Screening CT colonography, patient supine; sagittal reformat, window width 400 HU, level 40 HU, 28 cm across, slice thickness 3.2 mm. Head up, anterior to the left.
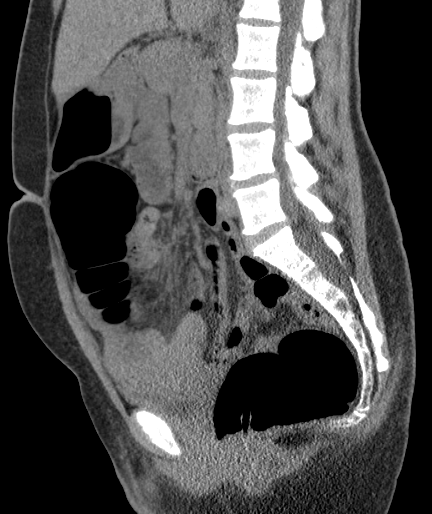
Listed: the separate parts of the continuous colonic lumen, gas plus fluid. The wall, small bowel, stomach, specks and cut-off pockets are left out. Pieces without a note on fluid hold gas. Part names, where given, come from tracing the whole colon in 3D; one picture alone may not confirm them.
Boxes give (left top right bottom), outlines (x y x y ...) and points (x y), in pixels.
The plane lies in the midline. The open lumen of the colon shows in 5 places.
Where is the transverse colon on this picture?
(53 165 135 267), 4.4 cm wide; outline (121 263 124 264 124 272 121 278 92 288 88 291 84 290 79 280 79 272 93 271 94 269 105 268 113 266 114 264), 1.2 cm wide; outline (123 283 125 283 125 290 118 300 103 306 97 305 93 300 92 297 95 294 105 292 108 289 119 286), 0.9 cm wide; (107 304 124 318), 0.7 cm wide.
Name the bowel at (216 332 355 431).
Rectum, 5.0 cm wide.